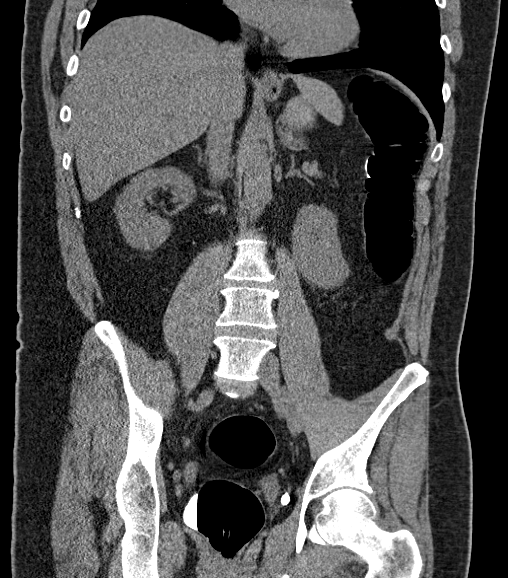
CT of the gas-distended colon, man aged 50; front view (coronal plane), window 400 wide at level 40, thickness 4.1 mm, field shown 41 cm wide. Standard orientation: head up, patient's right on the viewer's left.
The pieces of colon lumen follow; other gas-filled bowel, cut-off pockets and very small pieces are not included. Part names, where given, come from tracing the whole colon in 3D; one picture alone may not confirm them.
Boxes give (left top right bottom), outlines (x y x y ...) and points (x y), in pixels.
Patient in right lateral decubitus: fluid settles along the right wall.
Colon lumen: 3 pieces.
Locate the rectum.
Near the midline, outline (217 481 247 490 259 503 263 515 262 524 255 534 228 556 222 552 227 551 231 536 227 517 221 528 222 549 212 544 196 522 196 529 184 518 191 499 196 495 197 507 201 491 207 484), 3.1 cm wide, 10% of it is fluid, contrast-tagged, about 890 HU, up to 11 mm deep, fluid at (184 496 197 528).
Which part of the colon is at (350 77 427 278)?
Descending colon running into the splenic flexure, 4.0 cm wide, gas, with bright residue at its wall.
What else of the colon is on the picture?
Sigmoid colon near the rectum, near the midline, (212 416 274 466), 4.0 cm wide, filled with gas.